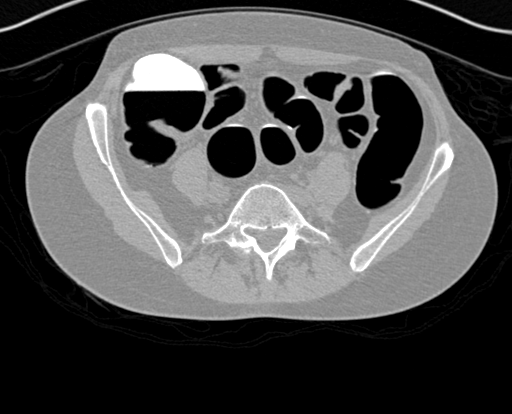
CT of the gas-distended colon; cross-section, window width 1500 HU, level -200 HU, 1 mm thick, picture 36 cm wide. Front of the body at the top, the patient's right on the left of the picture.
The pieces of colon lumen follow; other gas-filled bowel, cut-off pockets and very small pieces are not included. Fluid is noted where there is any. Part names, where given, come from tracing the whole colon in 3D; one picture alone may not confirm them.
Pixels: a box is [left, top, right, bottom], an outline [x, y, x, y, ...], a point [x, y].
Position: prone, as the fluid layers on the anterior side.
Height: about 3 cm below the iliac crests. 5 separate pieces of colon lumen.
Cecum near the ascending colon, on the patient's right, at [123, 54, 204, 162]: 4.4 cm wide, fluid fills about 40%, tagged bright, near 760 HU, up to 27 mm deep, fluid at [125, 54, 204, 92]. Sigmoid colon, near the midline, at [208, 127, 255, 176]: 3.3 cm wide. Sigmoid colon, near the midline, at [261, 124, 294, 164]: 2.0 cm wide. Sigmoid colon, near the midline, at outline [271, 77, 279, 78, 293, 87, 293, 93, 284, 104, 297, 99, 308, 100, 318, 112, 322, 135, 317, 146, 311, 151, 305, 151, 296, 136, 297, 129, 301, 125, 292, 126, 284, 122, 267, 106, 263, 93, 264, 81]: 1.8 cm wide, gas-filled; some tagged residue lies along the wall. Sigmoid colon near the descending colon, on the patient's left, at outline [379, 72, 389, 72, 409, 88, 420, 108, 422, 125, 417, 147, 403, 174, 389, 180, 399, 185, 398, 192, 385, 203, 368, 207, 357, 196, 357, 170, 379, 129, 377, 122, 381, 116, 374, 109, 372, 94, 372, 79]: 3.1 cm wide.